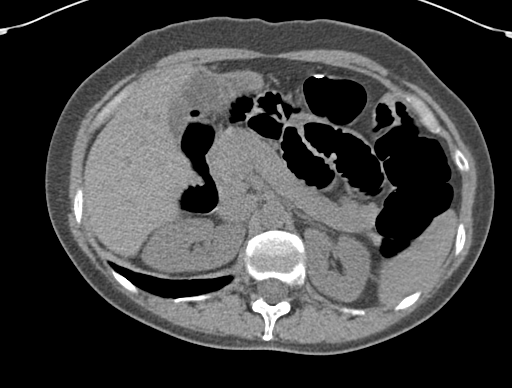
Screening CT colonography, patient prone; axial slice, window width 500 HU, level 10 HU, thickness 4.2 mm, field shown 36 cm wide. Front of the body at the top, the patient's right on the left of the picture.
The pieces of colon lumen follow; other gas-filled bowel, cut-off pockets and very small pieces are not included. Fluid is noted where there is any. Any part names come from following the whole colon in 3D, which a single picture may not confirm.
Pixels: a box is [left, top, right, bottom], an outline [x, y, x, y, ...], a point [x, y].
The slice lies about 12 cm above the iliac crests. Colon lumen: 3 pieces.
Transverse colon near the left colic (splenic) flexure, on the patient's left, at [304, 78, 365, 122]: 2.6 cm wide. Descending colon near the left colic (splenic) flexure, on the patient's left, at [376, 129, 451, 238]: 3.9 cm wide. Descending colon, on the patient's left, at [384, 241, 404, 253]: 0.8 cm wide.